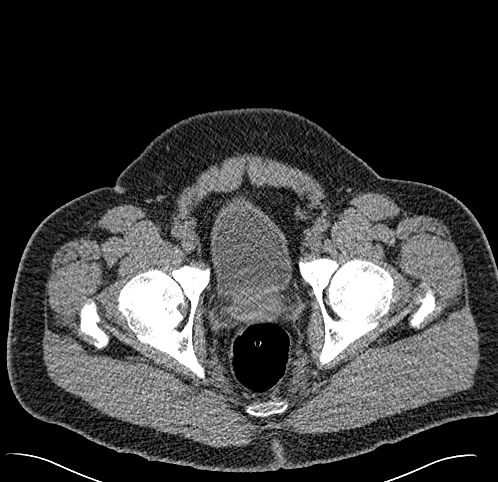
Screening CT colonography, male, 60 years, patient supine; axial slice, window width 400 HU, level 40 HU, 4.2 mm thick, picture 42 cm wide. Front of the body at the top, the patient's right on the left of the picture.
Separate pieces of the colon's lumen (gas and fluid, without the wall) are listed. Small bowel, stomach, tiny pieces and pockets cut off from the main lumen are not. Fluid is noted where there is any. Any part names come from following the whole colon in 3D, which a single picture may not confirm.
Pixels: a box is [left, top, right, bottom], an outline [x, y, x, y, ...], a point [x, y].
The slice lies about 15 cm below the iliac crests. One piece of colon lumen.
Rectum, near the midline, at [236, 326, 288, 390]: 4.0 cm wide.